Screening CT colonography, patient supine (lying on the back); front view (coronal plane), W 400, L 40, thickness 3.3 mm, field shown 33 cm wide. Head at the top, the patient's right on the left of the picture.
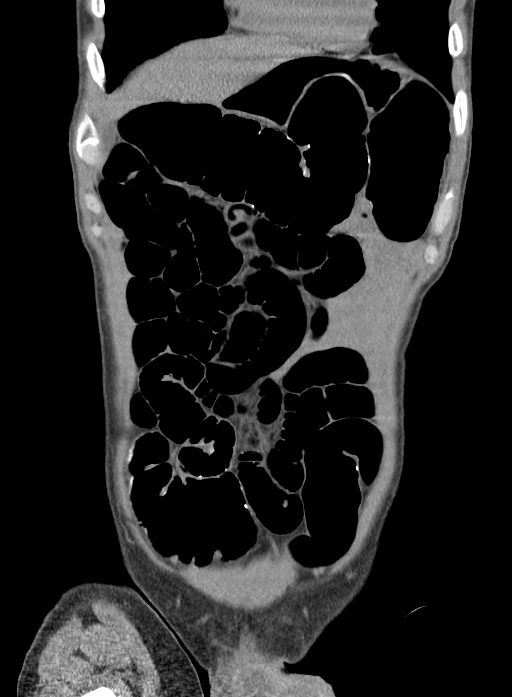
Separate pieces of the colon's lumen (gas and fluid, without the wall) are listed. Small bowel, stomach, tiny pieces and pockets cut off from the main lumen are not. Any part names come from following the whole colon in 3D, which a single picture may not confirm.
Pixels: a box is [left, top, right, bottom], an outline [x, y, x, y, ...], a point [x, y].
4 separate pieces of colon lumen.
1. Transverse colon running into the hepatic flexure, across the midline: outline [331, 77, 345, 81, 359, 100, 366, 167, 348, 213, 326, 230, 298, 231, 289, 219, 278, 223, 266, 207, 247, 201, 246, 187, 240, 199, 205, 190, 205, 172, 197, 182, 169, 176, 120, 128, 130, 114, 153, 104, 210, 106, 221, 120, 233, 116, 257, 123, 257, 136, 263, 130, 282, 135, 297, 150, 300, 176, 309, 179, 305, 152, 312, 145, 298, 143, 289, 128, 312, 87]; 4.7 cm wide; gas only.
2. Cecum near the ascending colon, on the patient's right: outline [153, 434, 165, 441, 165, 459, 145, 462, 139, 471, 146, 473, 169, 466, 170, 475, 156, 493, 156, 499, 166, 496, 176, 478, 185, 488, 187, 479, 209, 481, 221, 479, 227, 473, 236, 479, 252, 531, 252, 540, 242, 550, 228, 555, 217, 545, 208, 560, 200, 562, 195, 552, 184, 557, 179, 550, 166, 552, 157, 546, 134, 496, 136, 452, 140, 441]; 4.4 cm wide; gas, with bright residue at its wall.
3. Sigmoid colon, on the patient's left: outline [353, 419, 368, 423, 378, 435, 374, 471, 365, 477, 360, 456, 346, 448, 339, 451, 353, 463, 359, 493, 351, 539, 330, 561, 305, 561, 295, 546, 302, 537, 315, 540, 303, 497, 308, 476, 308, 441, 317, 431]; 3.6 cm wide; gas-filled, no fluid.
4. Descending colon running into the left colic (splenic) flexure, on the patient's left: [367, 85, 448, 239]; 4.9 cm wide; filled with gas.